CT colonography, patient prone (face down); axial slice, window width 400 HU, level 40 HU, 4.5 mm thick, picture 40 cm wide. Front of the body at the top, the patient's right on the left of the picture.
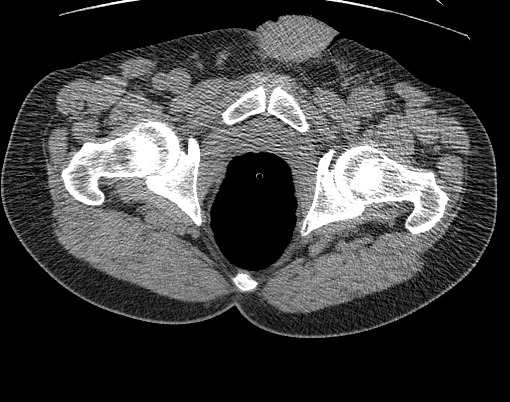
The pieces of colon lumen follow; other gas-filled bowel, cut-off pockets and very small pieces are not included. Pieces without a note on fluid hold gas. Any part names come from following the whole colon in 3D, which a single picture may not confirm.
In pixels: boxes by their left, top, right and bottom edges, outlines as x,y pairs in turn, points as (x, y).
Level: about 16 cm below the iliac crests. The open lumen of the colon shows in one place.
1. Rectum, near the midline: (l=213, t=154, r=294, b=267); 6.2 cm wide.